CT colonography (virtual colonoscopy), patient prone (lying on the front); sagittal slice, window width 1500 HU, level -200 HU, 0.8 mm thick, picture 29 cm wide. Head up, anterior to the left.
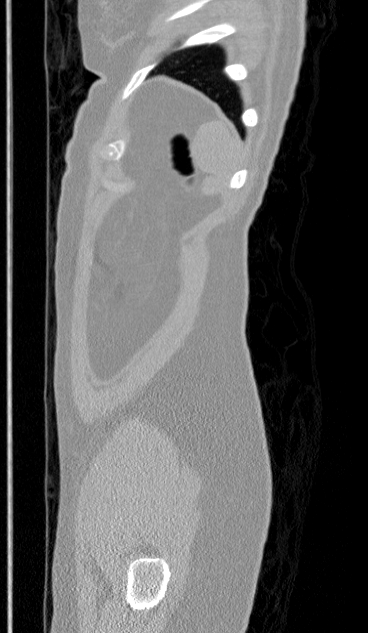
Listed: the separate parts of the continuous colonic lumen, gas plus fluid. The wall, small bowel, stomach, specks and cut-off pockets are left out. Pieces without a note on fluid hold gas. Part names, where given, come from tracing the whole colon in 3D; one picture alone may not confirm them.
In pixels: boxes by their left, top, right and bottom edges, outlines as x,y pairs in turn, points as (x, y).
The plane lies 13 cm left of the midline. One piece of colon lumen.
1. Descending colon near the splenic flexure: (l=173, t=136, r=192, b=174); 1.2 cm wide.